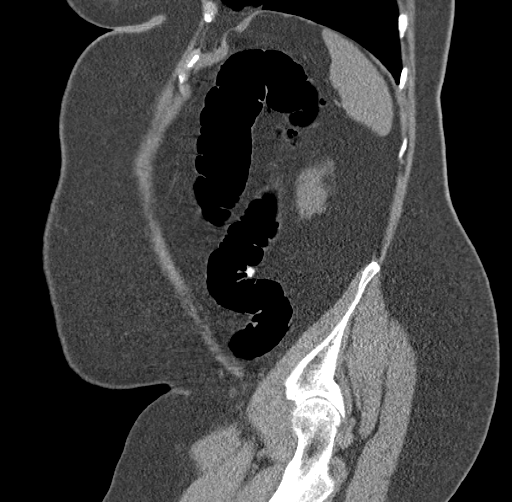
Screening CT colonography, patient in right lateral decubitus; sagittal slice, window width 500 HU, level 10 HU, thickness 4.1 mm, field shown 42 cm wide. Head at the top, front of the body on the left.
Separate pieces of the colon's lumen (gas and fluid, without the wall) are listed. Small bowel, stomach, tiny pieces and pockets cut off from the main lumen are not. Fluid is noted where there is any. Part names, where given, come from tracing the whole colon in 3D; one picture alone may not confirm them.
Pixels: a box is [left, top, right, bottom], an outline [x, y, x, y, ...], a point [x, y].
The plane lies 9 cm left of the midline. The open lumen of the colon shows in 2 places.
1. Left colic (splenic) flexure running into the transverse colon: outline [251, 50, 281, 53, 299, 65, 314, 96, 314, 111, 308, 120, 296, 121, 294, 114, 305, 113, 304, 108, 275, 109, 267, 101, 268, 85, 262, 85, 263, 97, 256, 98, 260, 109, 248, 127, 250, 152, 243, 187, 234, 194, 236, 200, 230, 207, 214, 205, 226, 210, 226, 216, 214, 222, 205, 214, 196, 190, 200, 177, 208, 179, 197, 168, 197, 157, 205, 155, 199, 152, 199, 139, 209, 136, 201, 132, 205, 127, 201, 116, 209, 92, 214, 87, 221, 88, 217, 80, 222, 65, 233, 55]; 4.0 cm wide.
2. Stretch from the sigmoid colon to the descending colon: outline [267, 199, 272, 204, 273, 232, 265, 236, 263, 245, 250, 242, 261, 250, 260, 259, 256, 264, 247, 262, 244, 268, 237, 268, 236, 274, 246, 275, 234, 282, 253, 279, 253, 285, 258, 281, 278, 284, 290, 315, 276, 344, 259, 355, 244, 356, 234, 348, 236, 337, 249, 325, 254, 330, 259, 321, 253, 319, 264, 310, 248, 312, 220, 303, 210, 291, 209, 262, 221, 244, 226, 243, 226, 236, 232, 234, 231, 226, 242, 223, 254, 203]; 2.4 cm wide; gas-filled; some tagged residue lies along the wall.